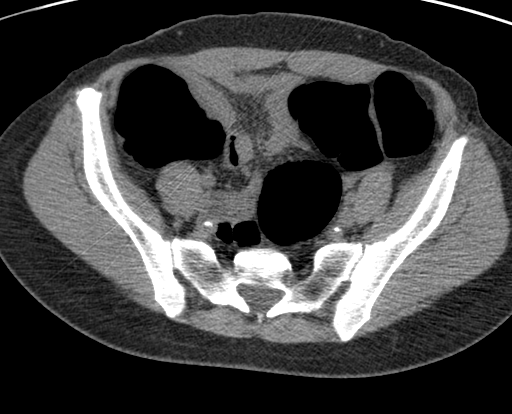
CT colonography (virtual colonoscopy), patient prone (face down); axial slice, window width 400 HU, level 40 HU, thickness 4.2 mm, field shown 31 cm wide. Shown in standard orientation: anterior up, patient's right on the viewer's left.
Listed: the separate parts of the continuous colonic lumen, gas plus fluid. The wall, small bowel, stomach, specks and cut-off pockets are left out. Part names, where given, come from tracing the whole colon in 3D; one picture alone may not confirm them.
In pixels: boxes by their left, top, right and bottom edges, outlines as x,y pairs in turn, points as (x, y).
The slice lies about 5 cm below the top of the iliac crests. The open lumen of the colon shows in 5 places.
1. Cecum, on the patient's right: outline (146,67,162,69,180,80,203,122,219,126,223,138,215,151,206,156,172,157,158,165,135,157,136,143,119,131,117,120,125,82); 4.3 cm wide; filled with gas.
2. Rectosigmoid region: (l=260, t=163, r=339, b=240); 4.0 cm wide; filled with gas.
3. Transverse colon, on the patient's left: (l=301, t=83, r=379, b=168); 3.6 cm wide; no fluid.
4. Transverse colon, on the patient's left: (l=376, t=73, r=423, b=154); 2.5 cm wide; gas-filled, no fluid.
5. Transverse colon, on the patient's left: (l=419, t=117, r=431, b=149); 0.3 cm wide; no fluid.